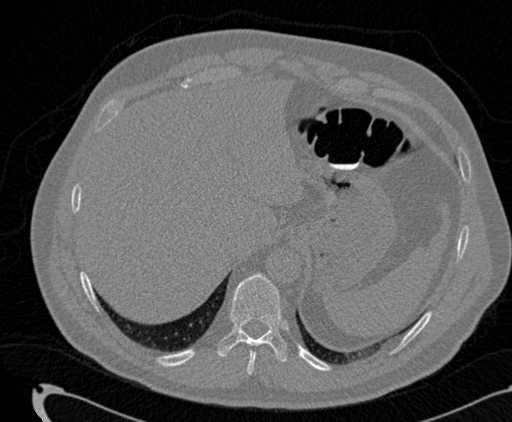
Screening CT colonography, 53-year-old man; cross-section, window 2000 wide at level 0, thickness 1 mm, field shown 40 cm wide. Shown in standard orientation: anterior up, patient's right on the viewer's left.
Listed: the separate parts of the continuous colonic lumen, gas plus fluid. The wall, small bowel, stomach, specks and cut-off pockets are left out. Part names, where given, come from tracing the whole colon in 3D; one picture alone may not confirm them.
In pixels: boxes by their left, top, right and bottom edges, outlines as x,y pairs in turn, points as (x, y).
Position: supine (face up), as the fluid layers on the posterior side.
Level: about 22 cm above the top of the iliac crests. One piece of colon lumen.
1. Left colic (splenic) flexure, on the patient's left: outline (342,109,361,109,368,113,371,117,365,131,367,137,372,135,376,119,385,121,386,128,393,122,401,131,400,141,382,164,372,166,363,161,365,152,361,149,355,167,349,170,332,167,327,152,319,156,315,151,318,135,315,133,308,141,311,122,300,130,301,124,309,120,326,124,326,114,334,110,337,110,337,124,340,125); 2.9 cm wide; fluid fills about 5%, tagged (880 HU), up to 7 mm deep, fluid at (l=330, t=162, r=357, b=170).
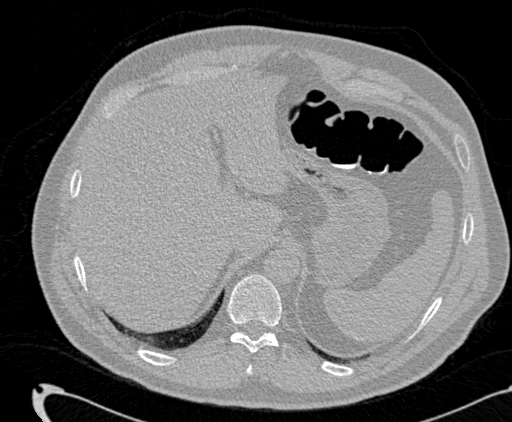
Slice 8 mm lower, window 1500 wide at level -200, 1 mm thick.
2 separate pieces of colon lumen.
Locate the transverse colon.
Left colic (splenic) flexure running into the transverse colon, on the patient's left, outline (327,101,339,111,324,118,328,127,338,118,344,120,345,112,351,111,367,116,369,130,377,117,391,119,402,127,397,138,400,140,409,132,421,143,420,151,400,170,389,171,388,163,381,170,366,169,361,165,360,153,351,168,332,165,328,156,317,153,315,145,307,147,295,139,291,129,300,108,290,117,292,110,304,102,314,108), 3.0 cm wide, a little fluid, contrast-tagged, about 820 HU, up to 5 mm deep, fluid at (l=332, t=162, r=355, b=168); on the patient's left, (l=306, t=90, r=324, b=101), 0.9 cm wide, filled with gas.
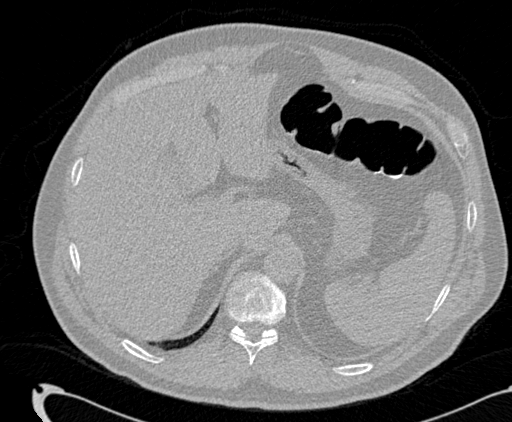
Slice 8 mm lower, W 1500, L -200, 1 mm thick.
One piece of colon lumen.
1. Left colic (splenic) flexure running into the transverse colon, on the patient's left: outline (309,85,319,85,321,92,330,94,330,100,317,107,316,112,323,113,333,103,339,108,341,117,330,125,336,140,351,119,367,124,396,122,400,130,405,126,421,135,415,148,417,153,426,141,432,146,432,160,412,174,406,173,407,165,393,174,386,173,383,165,378,170,368,168,358,156,342,158,334,147,327,153,302,145,296,139,298,129,289,131,284,127,281,112,300,89); 3.5 cm wide; gas-filled; some tagged residue lies along the wall.